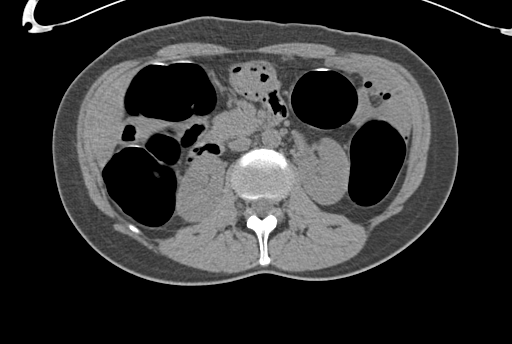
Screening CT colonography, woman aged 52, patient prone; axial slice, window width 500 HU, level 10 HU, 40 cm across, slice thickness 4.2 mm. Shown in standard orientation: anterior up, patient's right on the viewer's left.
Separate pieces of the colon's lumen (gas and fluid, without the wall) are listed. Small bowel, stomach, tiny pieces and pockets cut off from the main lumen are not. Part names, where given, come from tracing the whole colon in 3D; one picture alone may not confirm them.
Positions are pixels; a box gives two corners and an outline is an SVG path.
Level: about 8 cm above the iliac crests. The open lumen of the colon shows in 6 places.
Ascending colon near the hepatic flexure, on the patient's right, at outline M130 148L142 149L151 157L152 163L144 162L142 168L159 183L172 189V211L160 224L144 223L138 219V215L126 212L108 190L112 178L105 180L104 169L114 156Z: 3.3 cm wide, gas-filled, no fluid. Transverse colon, on the patient's right, at x1=126 y1=64 x2=214 y2=119: 3.9 cm wide, no fluid. Hepatic flexure, on the patient's right, at x1=148 y1=137 x2=177 y2=160: 1.7 cm wide, no fluid. Ascending colon near the hepatic flexure, on the patient's right, at x1=163 y1=169 x2=174 y2=186: 0.6 cm wide, gas-filled, no fluid. Transverse colon, on the patient's left, at x1=292 y1=72 x2=355 y2=127: 4.3 cm wide, filled with gas. Descending colon, on the patient's left, at x1=349 y1=123 x2=404 y2=204: 4.1 cm wide, no fluid.